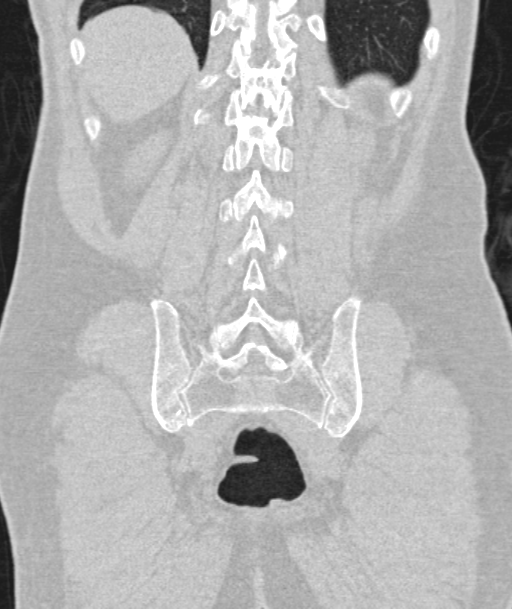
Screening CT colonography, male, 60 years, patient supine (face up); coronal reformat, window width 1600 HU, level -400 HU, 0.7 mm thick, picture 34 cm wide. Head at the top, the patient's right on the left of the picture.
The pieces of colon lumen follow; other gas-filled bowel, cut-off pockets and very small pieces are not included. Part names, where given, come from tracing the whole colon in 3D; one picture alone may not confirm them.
Pixels: a box is [left, top, right, bottom], an outline [x, y, x, y, ...], a point [x, y].
One piece of colon lumen.
1. Rectum, near the midline: outline [258, 428, 284, 440, 292, 451, 304, 487, 292, 499, 271, 497, 265, 505, 241, 509, 237, 503, 220, 496, 220, 483, 232, 466, 259, 461, 254, 453, 236, 453, 235, 450, 243, 431]; 3.0 cm wide; almost all gas.